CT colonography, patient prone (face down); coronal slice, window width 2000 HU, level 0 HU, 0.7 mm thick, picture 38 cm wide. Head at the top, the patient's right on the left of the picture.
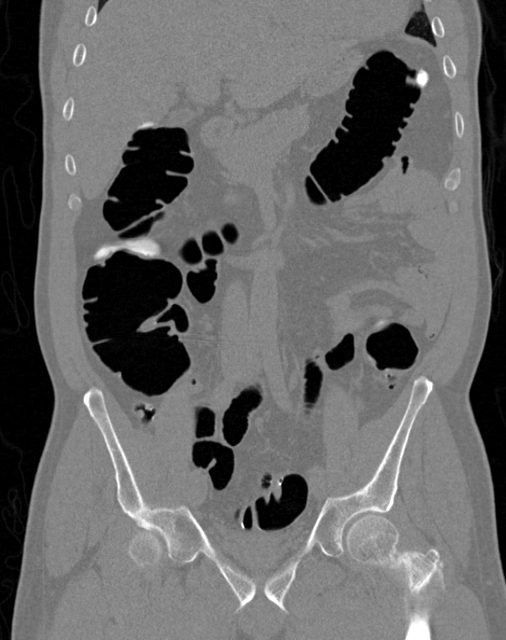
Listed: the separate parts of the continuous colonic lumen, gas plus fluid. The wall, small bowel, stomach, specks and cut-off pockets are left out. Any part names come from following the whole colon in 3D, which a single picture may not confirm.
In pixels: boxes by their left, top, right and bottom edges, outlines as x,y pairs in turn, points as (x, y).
12 separate pieces of colon lumen.
1. Stretch from the ascending colon to the cecum, on the patient's right: (l=83, t=239, r=189, b=394); 4.8 cm wide; about 5% fluid, contrast-tagged, about 600 HU, fluid at (l=94, t=241, r=159, b=259).
2. Transverse colon near the hepatic flexure, on the patient's right: outline (158,128,184,130,189,151,178,152,192,159,192,167,187,172,170,169,164,172,167,176,185,178,186,184,170,202,155,198,154,202,161,207,115,230,105,219,103,208,107,200,114,203,120,200,108,192,127,165,123,154,140,148,128,144,137,131); 3.3 cm wide; gas, with bright residue at its wall.
3. Transverse colon, on the patient's right: outline (150,218,152,218,153,220,150,223,147,231,134,236,120,236,129,229,135,227,138,224); 0.7 cm wide; filled with gas.
4. Transverse colon, on the patient's right: (l=182, t=241, r=201, b=262); 1.3 cm wide; no fluid.
5. Transverse colon, on the patient's right: (l=203, t=233, r=222, b=253); 1.4 cm wide; no fluid.
6. Transverse colon, near the midline: (l=222, t=225, r=236, b=241); 1.0 cm wide; gas only.
7. Sigmoid colon, near the midline: (l=244, t=507, r=251, b=528); 0.6 cm wide; gas-filled, no fluid.
8. Sigmoid colon, near the midline: outline (289,475,299,475,303,478,306,485,304,508,291,522,284,526,262,528,259,524,256,501,262,498,267,505,272,495,278,503,282,496,282,483,284,478); 1.9 cm wide; gas-filled, no fluid.
9. Transverse colon, on the patient's left: (l=306, t=177, r=324, b=203); 0.8 cm wide; gas-filled, no fluid.
10. Splenic flexure running into the transverse colon, on the patient's left: outline (379,52,391,53,414,71,413,77,405,75,404,82,418,88,419,95,408,103,412,111,402,117,406,123,397,127,400,136,391,141,394,149,380,159,381,167,355,190,348,194,340,192,340,197,332,200,310,167,331,140,339,142,338,128,348,132,342,122,345,116,353,116,347,111,346,102,355,88,355,75,361,68,368,70,368,59); 4.2 cm wide; no fluid.
11. Sigmoid-descending junction, on the patient's left: (l=367, t=323, r=417, b=369); 2.9 cm wide; gas-filled, no fluid.
12. Splenic flexure, on the patient's left: (l=416, t=70, r=428, b=85); 0.8 cm wide; fluid-filled, almost no gas, tagged (1110 HU).